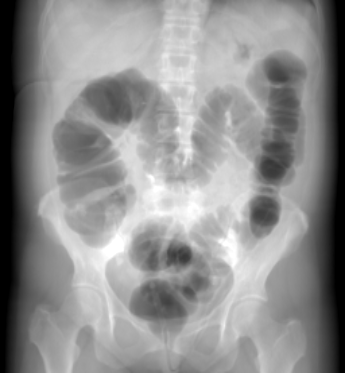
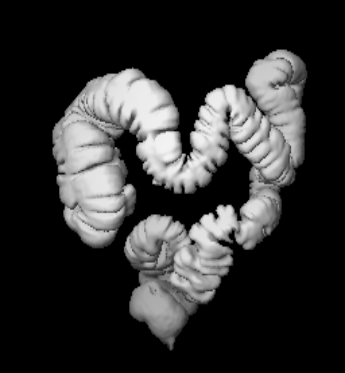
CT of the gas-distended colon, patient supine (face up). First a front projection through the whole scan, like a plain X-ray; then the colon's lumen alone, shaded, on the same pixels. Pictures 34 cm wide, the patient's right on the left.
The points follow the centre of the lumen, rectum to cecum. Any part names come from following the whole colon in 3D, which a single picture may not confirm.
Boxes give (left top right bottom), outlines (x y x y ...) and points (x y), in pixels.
Rectum: (172 343) to (164 313) to (168 297) to (180 300).
Upper rectum or lowest sigmoid colon: (180 300) to (154 286) to (164 267).
Sigmoid colon: (164 267) to (170 251) to (145 254) to (144 237) to (173 231) to (182 252) to (197 280) to (192 286) to (204 261) to (215 229) to (250 228) to (265 214).
Sigmoid-descending junction: (265 214) to (258 216) to (264 194) to (267 174).
Descending colon: (267 174) to (281 143) to (278 105) to (285 86).
Left colic (splenic) flexure: (285 86) to (276 68) to (267 95) to (274 101).
Transverse colon: (274 101) to (291 134) to (278 168) to (272 159) to (249 130) to (231 101) to (212 130) to (198 167) to (164 168) to (157 132) to (137 101).
Right colic (hepatic) flexure: (137 101) to (112 98) to (105 114).
Ascending colon: (105 114) to (81 138) to (82 150).
Cecum-ascending junction: (82 150) to (92 184).
Cecum: (92 184) to (112 208) to (119 205).
Length along the centre, lowest rectum to cecum: 153 cm. Lumen volume: 1,530 mL gas, 50 mL fluid. The largest share of the fluid, 20 mL, is in the ascending colon. Widest in the cecum-ascending junction, 3.9 cm. Above the top of the iliac crests, the splenic flexure rises 11 cm and the hepatic flexure 8 cm.